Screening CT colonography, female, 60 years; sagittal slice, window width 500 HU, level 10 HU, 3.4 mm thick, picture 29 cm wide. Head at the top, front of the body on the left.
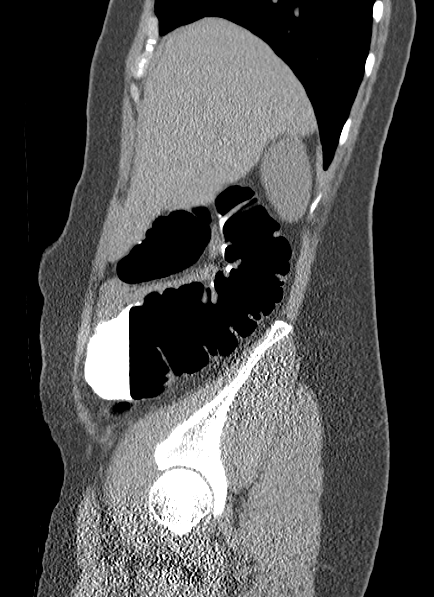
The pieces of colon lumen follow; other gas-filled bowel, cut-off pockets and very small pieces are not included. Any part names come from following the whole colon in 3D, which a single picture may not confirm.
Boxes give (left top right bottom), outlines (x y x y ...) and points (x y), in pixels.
Patient prone (face down): fluid settles along the front wall.
The plane lies 8 cm right of the midline. The open lumen of the colon shows in 3 places.
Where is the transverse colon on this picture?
Outline (175 212 187 212 208 228 209 238 197 257 164 276 135 281 121 278 119 263 147 239 148 231 160 217 169 217), 3.5 cm wide, no fluid.
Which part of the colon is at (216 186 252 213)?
Right colic (hepatic) flexure running into the ascending colon, 1.1 cm wide, filled with gas.
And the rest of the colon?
Stretch from the ascending colon to the cecum, outline (258 208 278 226 270 238 281 237 290 250 281 260 287 271 272 274 281 290 272 308 266 314 258 310 259 317 245 313 254 323 248 334 226 326 235 341 229 353 216 347 213 354 210 344 202 343 207 360 192 372 175 372 155 344 167 370 154 394 97 393 86 380 86 364 98 326 129 305 143 307 152 293 161 297 196 282 199 302 217 306 217 273 230 279 244 261 228 260 220 251 223 244 234 245 220 221), 4.7 cm wide, 20% of it is fluid, contrast-tagged, about 1100 HU, up to 31 mm deep, fluid at (86 305 131 398).